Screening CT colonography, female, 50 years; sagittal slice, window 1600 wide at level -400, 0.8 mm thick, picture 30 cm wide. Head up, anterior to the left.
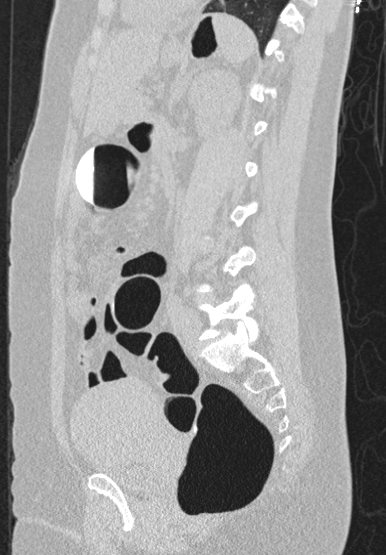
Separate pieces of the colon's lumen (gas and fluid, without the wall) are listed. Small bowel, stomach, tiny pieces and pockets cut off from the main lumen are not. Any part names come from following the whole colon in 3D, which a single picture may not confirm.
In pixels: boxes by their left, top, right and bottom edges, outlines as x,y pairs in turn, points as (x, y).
Patient prone (lying on the front): fluid settles along the front wall.
The plane lies 2 cm left of the midline. Colon lumen: 3 pieces.
| Part | Place | Width | Content |
| --- | --- | --- | --- |
| transverse colon | (l=75, t=144, r=137, b=207) | 4.0 cm | about 30% fluid, contrast-tagged, about 790 HU, up to 17 mm deep, fluid at (l=75, t=148, r=96, b=206) |
| sigmoid colon | (l=115, t=276, r=159, b=328) | 3.3 cm | gas-filled, no fluid |
| rectum near the sigmoid colon | (l=178, t=384, r=273, b=514) | 6.4 cm | gas-filled, no fluid |